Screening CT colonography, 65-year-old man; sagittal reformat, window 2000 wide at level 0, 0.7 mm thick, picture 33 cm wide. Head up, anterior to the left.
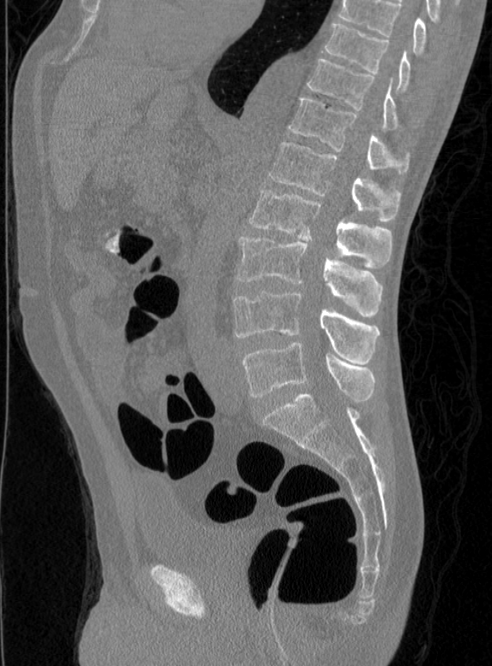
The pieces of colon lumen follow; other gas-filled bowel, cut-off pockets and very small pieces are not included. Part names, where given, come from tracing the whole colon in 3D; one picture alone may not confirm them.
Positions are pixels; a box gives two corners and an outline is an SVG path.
Patient prone: fluid settles along the anterior wall.
The plane lies in the midline. Colon lumen: 6 pieces.
Transverse colon at outline M116 234L122 236L120 238L121 241L123 240L124 235L125 237H127V235L145 237L151 241V245L135 262L132 263L120 253H112L106 247V241L108 238Z: 1.6 cm wide, 30% of it is fluid, tagged (400 HU), up to 11 mm deep, fluid at x1=106 y1=234 x2=122 y2=253. Sigmoid colon at x1=206 y1=482 x2=255 y2=522: 1.8 cm wide, gas-filled, no fluid. Upper rectum or lowest sigmoid colon at x1=237 y1=442 x2=283 y2=492: 2.8 cm wide, gas only. Rectum at outline M276 530L284 531L288 539L269 587L262 594L266 595V598L258 606L253 595V587L250 583L251 570H249L252 559H255V552L258 551L257 548L263 538Z: 1.7 cm wide, no fluid. Upper rectum or lowest sigmoid colon at outline M300 465L312 467L314 471L316 468L324 473L333 479L338 489L315 496L311 495L289 505H280L276 498L280 484L292 468Z: 2.2 cm wide, no fluid. Rectum at x1=279 y1=499 x2=355 y2=602: 4.4 cm wide, no fluid.